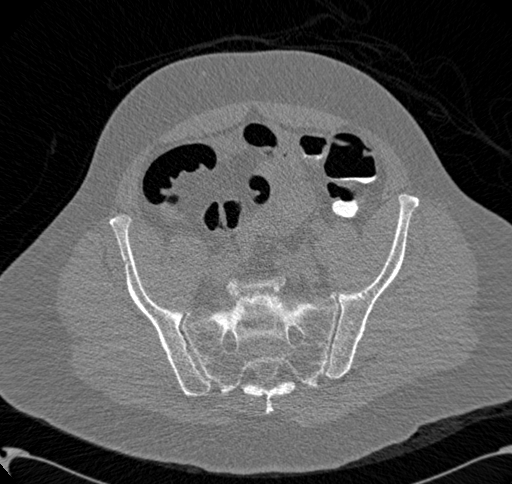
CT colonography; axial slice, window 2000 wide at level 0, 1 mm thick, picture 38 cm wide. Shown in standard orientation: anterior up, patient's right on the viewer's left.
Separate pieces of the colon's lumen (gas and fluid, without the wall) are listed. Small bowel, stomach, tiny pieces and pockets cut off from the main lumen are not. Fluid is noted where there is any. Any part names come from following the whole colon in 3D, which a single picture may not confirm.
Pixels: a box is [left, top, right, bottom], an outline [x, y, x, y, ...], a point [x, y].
The fluid lies against the posterior wall of the bowel, so the patient is supine (lying on the back).
The slice lies about 7 cm below the top of the iliac crests. The open lumen of the colon shows in 3 places.
Colonic loop, on the patient's left, at [300, 136, 325, 153]: 1.3 cm wide, gas, with bright residue at its wall. Colonic loop, on the patient's left, at [324, 134, 375, 182]: 2.5 cm wide, fluid fills about 5%, tagged (1190 HU), up to 7 mm deep, fluid at [353, 174, 375, 182]. Colonic loop, on the patient's left, at outline [329, 183, 344, 188, 351, 194, 352, 199, 356, 201, 356, 210, 351, 217, 344, 217, 335, 212, 336, 197, 331, 196, 328, 189]: 1.6 cm wide, about 60% fluid, contrast-tagged, about 1050 HU, up to 16 mm deep, fluid at [335, 197, 356, 217].